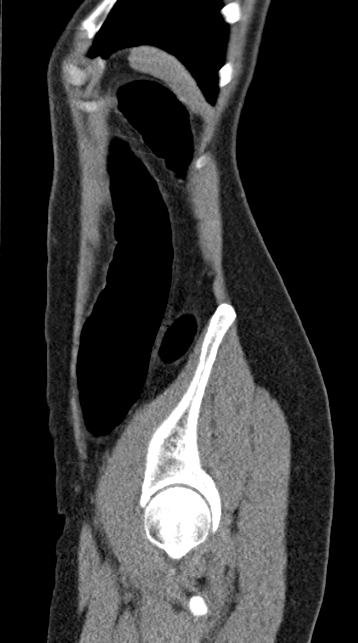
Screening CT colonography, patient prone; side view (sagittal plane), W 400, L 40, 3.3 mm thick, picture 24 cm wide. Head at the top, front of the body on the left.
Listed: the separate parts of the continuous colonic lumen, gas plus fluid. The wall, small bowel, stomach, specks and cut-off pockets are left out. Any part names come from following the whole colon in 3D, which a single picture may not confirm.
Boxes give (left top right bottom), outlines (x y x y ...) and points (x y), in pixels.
The plane lies 11 cm left of the midline. 3 separate pieces of colon lumen.
| Part | Place | Width | Content |
| --- | --- | --- | --- |
| transverse colon | outline (121 153 140 165 153 182 165 211 171 255 163 309 139 390 116 421 96 429 84 406 80 354 84 328 108 286 120 242 114 163) | 4.5 cm | no fluid |
| descending colon running into the splenic flexure | outline (138 84 154 85 170 92 183 109 189 145 182 166 172 167 170 156 158 155 146 141 144 132 135 127 120 107 125 90) | 3.1 cm | no fluid |
| junction of the sigmoid and descending colon | (164 321 192 356) | 1.4 cm | gas only |